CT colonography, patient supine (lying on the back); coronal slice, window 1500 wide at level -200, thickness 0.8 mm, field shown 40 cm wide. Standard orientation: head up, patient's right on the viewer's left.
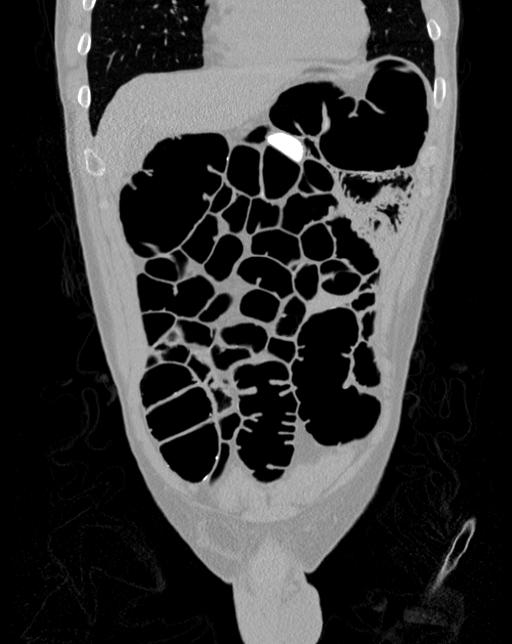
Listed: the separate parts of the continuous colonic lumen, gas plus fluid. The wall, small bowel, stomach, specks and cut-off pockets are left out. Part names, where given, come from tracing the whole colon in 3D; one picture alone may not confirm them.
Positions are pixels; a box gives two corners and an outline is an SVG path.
The open lumen of the colon shows in 10 places.
1. Right colic (hepatic) flexure running into the ascending colon, on the patient's right: outline M207 133L221 135L228 148L223 171L206 165L208 172L220 177L211 195L202 192L207 208L170 250L161 251L156 244L141 242L153 254L136 253L127 241L120 217L122 189L126 185L137 188L132 177L138 172L153 175L154 170L143 165L157 143Z; 5.3 cm wide; no fluid.
2. Cecum near the ascending colon, on the patient's right: outline M165 363L177 364L185 368L190 374V380L195 382L175 390L146 406L143 403L142 395L144 393L141 391V381L149 370Z; 2.4 cm wide; filled with gas.
3. Cecum, on the patient's right: outline M197 387L204 391L210 402L211 412L207 417L162 439L155 437L146 416L156 407Z; 2.5 cm wide; no fluid.
4. Cecum, on the patient's right: x1=160 y1=423 x2=217 y2=481; 3.5 cm wide; gas-filled, no fluid.
5. Transverse colon running into the right colic (hepatic) flexure, near the midline: x1=227 y1=145 x2=259 y2=196; 2.4 cm wide; filled with gas.
6. Sigmoid colon, near the midline: x1=234 y1=361 x2=296 y2=481; 2.8 cm wide; gas only.
7. Transverse colon near the right colic (hepatic) flexure, near the midline: x1=263 y1=146 x2=299 y2=198; 2.6 cm wide; no fluid.
8. Left colic (splenic) flexure running into the transverse colon, on the patient's left: outline M385 60L401 62L402 65L391 68L416 74L425 92L427 127L412 164H397L378 171L345 169L330 163L320 148L321 136L331 127L324 100L320 130L315 134L306 133L294 120L293 125L301 134L284 130L270 119L272 106L283 92L306 83L324 82L342 92L338 99H353L348 118L359 115L360 100L376 113L384 114L366 93L379 69L378 63Z; 4.4 cm wide; gas only.
9. Transverse colon, on the patient's left: outline M278 133H283L291 136L300 143L302 147V158L300 160H295L289 157L269 141L270 136Z; 1.5 cm wide; filled with fluid, tagged bright, near 1270 HU.
10. Sigmoid colon, on the patient's left: outline M337 308L350 310L357 326L356 341L348 352L340 353L349 359L341 388L353 386L359 395L374 397L379 402V413L365 435L324 444L306 429L311 420H303L298 413L301 401L296 394L298 387L292 381V366L296 359H304L298 351L305 347L298 344L303 325L312 315Z; 4.1 cm wide; gas-filled, no fluid.